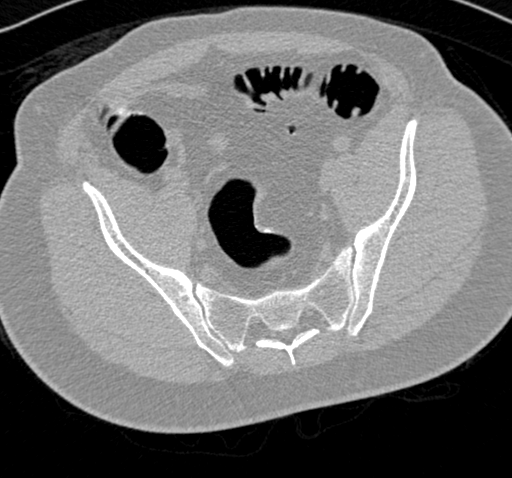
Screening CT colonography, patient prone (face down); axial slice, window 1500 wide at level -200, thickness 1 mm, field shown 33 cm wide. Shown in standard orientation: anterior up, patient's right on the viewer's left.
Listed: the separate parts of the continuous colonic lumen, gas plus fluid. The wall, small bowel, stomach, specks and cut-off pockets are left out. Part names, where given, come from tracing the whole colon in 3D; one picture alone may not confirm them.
Boxes give (left top right bottom), outlines (x y x y ...) and points (x y), in pixels.
Level: about 7 cm below the iliac crests. The open lumen of the colon shows in 4 places.
1. Cecum, on the patient's right: (113 116 166 172); 3.0 cm wide; gas only.
2. Sigmoid colon near the rectum, near the midline: outline (233 180 249 183 254 191 251 203 253 227 259 233 263 229 274 230 273 235 283 237 289 244 285 251 272 252 254 266 241 265 223 249 209 217 214 197); 2.7 cm wide; a little fluid, tagged (360 HU), up to 3 mm deep, fluid at (262 229 274 233).
3. Sigmoid colon, near the midline: outline (274 67 279 67 278 78 281 81 285 76 286 68 288 68 288 74 290 76 293 74 295 68 300 69 296 81 296 87 295 88 292 85 287 89 281 87 278 91 279 96 272 90 261 92 258 97 264 104 255 101 253 99 255 91 246 72 250 69 256 69 259 72 260 77 263 79 266 75 266 68 268 72 271 73); 1.1 cm wide; filled with gas.
4. Sigmoid colon, on the patient's left: outline (338 65 340 65 339 71 342 73 349 65 356 67 354 72 357 75 364 72 377 85 378 89 373 102 365 113 360 114 361 108 354 105 349 116 344 117 336 111 339 101 334 98 329 105 327 93 325 91 321 94 323 82 325 90 331 80 332 70); 2.1 cm wide; gas only.